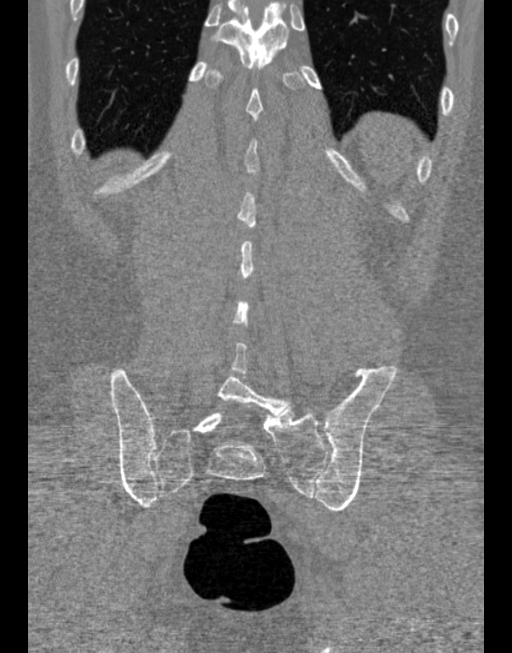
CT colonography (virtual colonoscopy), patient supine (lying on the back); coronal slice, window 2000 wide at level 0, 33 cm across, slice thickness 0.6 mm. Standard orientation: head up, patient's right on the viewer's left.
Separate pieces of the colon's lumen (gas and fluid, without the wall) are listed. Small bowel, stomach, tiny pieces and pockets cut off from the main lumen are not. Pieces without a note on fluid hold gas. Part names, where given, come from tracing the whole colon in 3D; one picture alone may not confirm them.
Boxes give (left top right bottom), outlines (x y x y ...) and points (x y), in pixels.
Colon lumen: one piece.
Rectum near the sigmoid colon, near the midline, at (184 494 293 610): 4.2 cm wide.